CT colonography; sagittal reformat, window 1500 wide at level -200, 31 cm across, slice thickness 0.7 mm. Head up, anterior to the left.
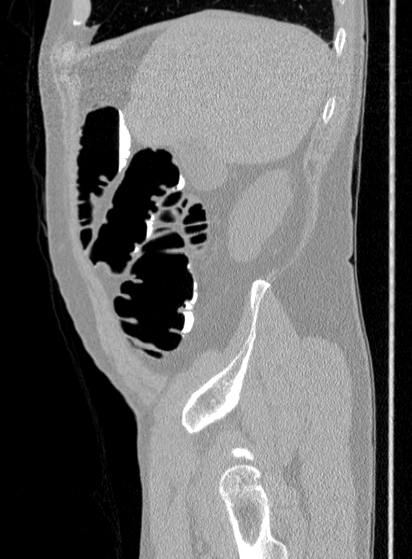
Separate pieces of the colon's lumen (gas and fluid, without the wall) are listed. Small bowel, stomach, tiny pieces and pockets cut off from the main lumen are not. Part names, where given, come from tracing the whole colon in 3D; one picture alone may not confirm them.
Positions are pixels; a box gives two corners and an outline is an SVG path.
Patient supine (lying on the back): fluid settles along the posterior wall.
The plane lies 10 cm right of the midline. The open lumen of the colon shows in 5 places.
| Part | Place | Width | Content |
| --- | --- | --- | --- |
| transverse colon | outline M107 107L118 109L123 115L130 138L129 154L124 158V165L110 180L103 173L97 177L106 184L97 185L101 188L100 194L92 191L88 194L90 221L82 224L88 219L79 218V205L86 200L79 198L80 184L77 182L83 127L90 112Z | 3.5 cm | fluid fills about 15%, tagged bright, near 1220 HU, up to 10 mm deep, fluid at x1=117 y1=109 x2=130 y2=167 |
| transverse colon | x1=81 y1=228 x2=91 y2=248 | 0.8 cm | gas-filled, no fluid |
| transverse colon running into the right colic (hepatic) flexure | outline M147 149L169 153L183 184L161 183L158 187L164 193L149 197L156 210L148 209L146 212L153 219L143 220L152 222L151 232L142 241L133 242L137 251L128 253L130 259L120 271L102 260L93 263L92 248L101 226L108 223L107 213L114 207V195L134 155Z | 3.1 cm | a little fluid, tagged (1060 HU), up to 7 mm deep, fluid at x1=176 y1=177 x2=183 y2=185 and x1=144 y1=221 x2=152 y2=236 |
| ascending colon near the cecum | outline M174 233L183 246L159 251L187 258L185 266L192 269L196 300L191 308L193 320L189 331L174 348L166 350L125 332L122 321L135 325L139 322L135 317L118 315L114 301L118 296L131 300L128 293L121 291L122 283L143 282L131 271L144 254L145 244Z | 4.4 cm | about 5% fluid, contrast-tagged, about 970 HU, fluid at x1=177 y1=282 x2=196 y2=336 |
| ascending colon near the right colic (hepatic) flexure | x1=163 y1=192 x2=180 y2=205 | 0.6 cm | gas-filled, no fluid |